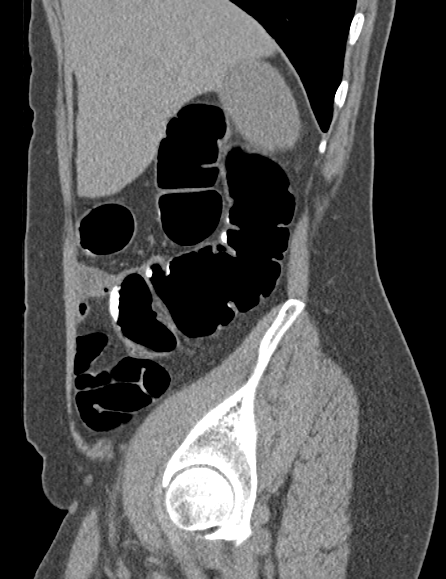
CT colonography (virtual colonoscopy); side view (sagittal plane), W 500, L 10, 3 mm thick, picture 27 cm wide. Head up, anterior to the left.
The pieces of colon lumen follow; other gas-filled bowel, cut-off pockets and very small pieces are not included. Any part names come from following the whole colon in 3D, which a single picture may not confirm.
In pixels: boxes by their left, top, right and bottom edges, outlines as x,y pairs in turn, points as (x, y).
Position: prone, as the fluid layers on the front side.
The plane lies 7 cm right of the midline. The open lumen of the colon shows in 5 places.
Transverse colon at (l=78, t=206, r=132, b=252): 2.7 cm wide, a trace of fluid. Cecum at outline (134,274,140,277,146,286,153,318,173,337,174,344,168,350,155,350,148,344,126,335,120,322,115,321,111,313,112,289,121,286,126,278): 2.4 cm wide, fluid fills about 10%, contrast-tagged, about 620 HU, up to 7 mm deep, fluid at (l=111, t=286, r=122, b=321). Stretch from the ascending colon to the cecum at outline (235,154,240,160,269,161,284,176,292,212,289,221,274,226,287,231,286,245,280,258,269,257,278,273,267,294,258,293,244,310,228,298,227,322,190,335,152,281,170,278,174,260,190,253,199,257,207,247,211,255,239,258,221,238,223,231,243,230,231,220,236,200,229,172): 3.7 cm wide, a little fluid, tagged bright, near 380 HU, up to 5 mm deep, fluid at (l=221, t=231, r=229, b=245). Transverse colon running into the right colic (hepatic) flexure at (l=159, t=105, r=223, b=187): 2.9 cm wide, filled with gas. Transverse colon at (l=160, t=192, r=220, b=243): 3.0 cm wide, gas only.